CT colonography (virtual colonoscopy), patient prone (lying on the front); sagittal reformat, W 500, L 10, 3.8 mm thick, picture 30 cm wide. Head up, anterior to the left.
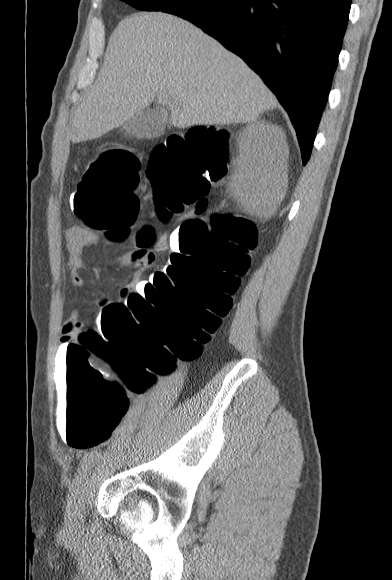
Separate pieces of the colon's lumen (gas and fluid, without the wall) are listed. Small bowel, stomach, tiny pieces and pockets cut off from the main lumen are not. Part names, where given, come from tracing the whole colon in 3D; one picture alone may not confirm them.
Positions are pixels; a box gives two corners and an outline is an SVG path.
The plane lies 7 cm right of the midline. Colon lumen: 5 pieces.
1. Cecum: x1=55 y1=344 x2=127 y2=447; 4.7 cm wide; 20% of it is fluid, contrast-tagged, about 1200 HU, up to 11 mm deep, fluid at x1=55 y1=344 x2=68 y2=442.
2. Transverse colon: x1=74 y1=150 x2=138 y2=228; 4.1 cm wide; gas, with bright residue at its wall.
3. Ascending colon near the cecum: outline M217 216L249 222L255 236L251 247L225 240L249 257L241 274L220 270L239 278L233 292L221 291L230 307L221 315L204 306L220 321L211 332L199 327L209 337L204 342L189 337L200 345L199 353L181 358L163 343L174 358L171 368L157 372L145 365L152 380L132 389L80 336L93 332L108 344L97 320L111 305H122L139 326L128 304L131 295L156 305L137 285L162 273L174 289L164 268H177L168 264L174 253L192 256L171 248V234L196 220L210 233Z; 3.7 cm wide; a little fluid, tagged bright, near 990 HU, up to 9 mm deep, fluid at x1=170 y1=228 x2=181 y2=251, x1=137 y1=275 x2=154 y2=295 and x1=97 y1=314 x2=101 y2=328.
4. Transverse colon: x1=108 y1=229 x2=126 y2=238; 0.6 cm wide; gas-filled, no fluid.
5. Transverse colon running into the right colic (hepatic) flexure: outline M198 127L226 134L225 168L220 176L212 179L205 167L199 174L208 183L207 192L190 202H185L175 192L181 208L172 210L163 203L168 214L163 216L158 211L156 190L149 176L151 157L158 147L167 150L171 137L186 144L187 133Z; 3.5 cm wide; gas-filled; some tagged residue lies along the wall.